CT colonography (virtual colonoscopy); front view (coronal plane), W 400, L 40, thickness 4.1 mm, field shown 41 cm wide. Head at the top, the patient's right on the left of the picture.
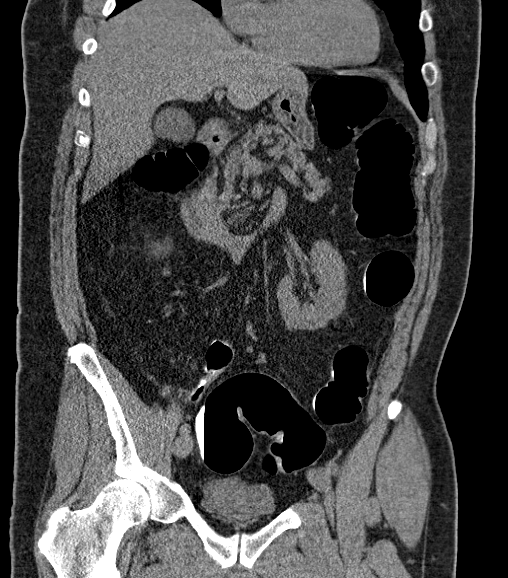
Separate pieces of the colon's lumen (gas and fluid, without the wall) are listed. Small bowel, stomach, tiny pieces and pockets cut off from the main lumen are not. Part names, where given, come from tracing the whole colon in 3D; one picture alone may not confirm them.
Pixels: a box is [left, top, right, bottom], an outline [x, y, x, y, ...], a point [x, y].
Patient in right lateral decubitus: fluid settles along the right wall.
The open lumen of the colon shows in 8 places.
| Part | Side | Place | Width | Content |
| --- | --- | --- | --- | --- |
| hepatic flexure | on the patient's right | [133, 149, 197, 188] | 2.2 cm | no fluid |
| transverse colon near the hepatic flexure | on the patient's right | outline [191, 146, 202, 147, 205, 151, 205, 162, 203, 166, 200, 168, 195, 163, 186, 149] | 1.2 cm | filled with gas |
| sigmoid colon | across the midline | outline [247, 374, 274, 381, 321, 429, 323, 446, 311, 462, 285, 469, 282, 456, 271, 448, 284, 444, 285, 426, 272, 433, 263, 428, 258, 430, 237, 403, 235, 416, 251, 438, 248, 457, 239, 468, 227, 472, 206, 463, 197, 435, 197, 417, 202, 408, 205, 414, 209, 397, 220, 386] | 4.0 cm | about 5% fluid, tagged (890 HU), up to 7 mm deep, fluid at [196, 408, 204, 453] |
| sigmoid colon | near the midline | [266, 460, 275, 472] | 0.7 cm | filled with gas |
| left colic (splenic) flexure running into the transverse colon | on the patient's left | [312, 77, 386, 146] | 3.6 cm | gas-filled, no fluid |
| sigmoid colon near the descending colon | on the patient's left | [316, 347, 366, 422] | 2.9 cm | gas-filled; some tagged residue lies along the wall |
| transverse colon | on the patient's left | [354, 122, 414, 236] | 4.1 cm | filled with gas |
| descending colon | on the patient's left | [367, 252, 412, 305] | 3.7 cm | gas, with bright residue at its wall |